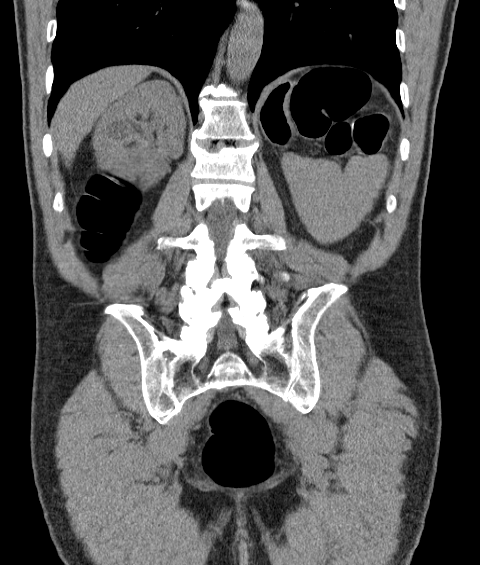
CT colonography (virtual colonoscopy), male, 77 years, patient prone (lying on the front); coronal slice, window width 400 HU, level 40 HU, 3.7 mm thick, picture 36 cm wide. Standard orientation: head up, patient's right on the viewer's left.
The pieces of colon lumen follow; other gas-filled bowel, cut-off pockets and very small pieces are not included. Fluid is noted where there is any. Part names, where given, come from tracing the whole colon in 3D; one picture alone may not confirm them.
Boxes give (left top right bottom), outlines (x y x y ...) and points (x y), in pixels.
The open lumen of the colon shows in 6 places.
1. Right colic (hepatic) flexure running into the ascending colon, on the patient's right: (78 178 134 236); 2.1 cm wide.
2. Ascending colon, on the patient's right: (84 233 117 252); 1.2 cm wide.
3. Rectum, near the midline: (205 403 271 484); 4.5 cm wide.
4. Descending colon running into the splenic flexure, on the patient's left: (292 69 369 136); 3.2 cm wide.
5. Descending colon, on the patient's left: (326 124 349 152); 1.6 cm wide.
6. Descending colon, on the patient's left: (355 115 387 152); 1.9 cm wide.